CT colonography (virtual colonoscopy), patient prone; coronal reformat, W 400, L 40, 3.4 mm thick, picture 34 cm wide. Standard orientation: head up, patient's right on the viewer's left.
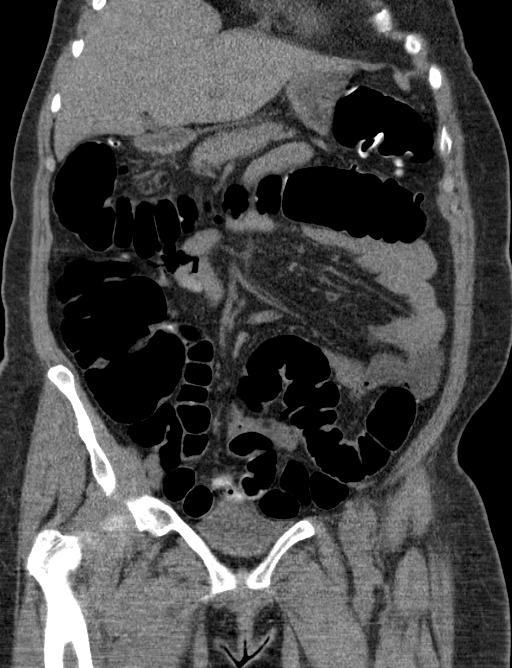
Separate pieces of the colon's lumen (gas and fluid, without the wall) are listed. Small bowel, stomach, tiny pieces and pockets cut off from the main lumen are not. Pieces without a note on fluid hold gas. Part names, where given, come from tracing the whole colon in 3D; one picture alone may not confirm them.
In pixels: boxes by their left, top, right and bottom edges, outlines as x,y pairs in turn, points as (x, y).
The open lumen of the colon shows in 14 places.
| Part | Side | Place | Width | Content |
| --- | --- | --- | --- | --- |
| transverse colon running into the hepatic flexure | on the patient's right | (l=55, t=145, r=113, b=248) | 3.4 cm | gas |
| ascending colon near the cecum | on the patient's right | outline (102,260,123,262,127,265,128,272,122,275,101,274,100,277,98,274,95,276,97,280,92,279,90,283,83,286,81,290,72,296,66,296,62,299,58,296,58,288,60,287,62,278,77,271,79,267,81,269,86,266,103,265,107,262) | 1.3 cm | part gas, part fluid |
| cecum near the ascending colon | on the patient's right | outline (134,278,149,280,158,288,164,313,146,322,143,325,147,331,136,336,117,356,132,356,148,349,159,331,181,346,182,360,172,388,157,397,148,414,120,420,101,404,87,379,89,371,103,371,119,358,99,353,82,366,77,356,82,349,70,347,63,324,66,320,88,322,94,317,92,312,66,312,88,290) | 4.0 cm | gas |
| transverse colon | on the patient's right | (l=117, t=203, r=130, b=243) | 0.9 cm | gas |
| transverse colon | on the patient's right | (l=135, t=206, r=155, b=255) | 1.2 cm | gas |
| transverse colon | on the patient's right | (l=157, t=203, r=178, b=252) | 1.3 cm | gas |
| transverse colon | on the patient's right | (l=180, t=202, r=192, b=216) | 0.8 cm | gas |
| transverse colon | near the midline | (l=226, t=191, r=242, b=213) | 0.6 cm | gas |
| sigmoid colon | on the patient's left | outline (288,337,311,345,324,358,327,375,313,382,312,387,320,389,331,383,337,398,334,405,316,409,319,414,332,412,334,417,314,431,328,434,336,430,340,436,335,446,345,446,355,453,361,476,343,480,318,463,309,449,306,427,293,420,307,407,305,402,282,417,290,407,285,396,295,381,293,376,287,376,285,360,275,368,278,389,271,398,251,402,245,392,245,382,251,377,249,365,256,352,274,339) | 2.4 cm | gas |
| transverse colon | near the midline | (l=259, t=179, r=279, b=211) | 1.3 cm | gas |
| transverse colon | on the patient's left | (l=284, t=168, r=423, b=240) | 3.9 cm | gas |
| left colic (splenic) flexure | on the patient's left | outline (362,89,408,108,428,129,427,150,422,154,410,148,399,153,382,152,381,147,387,139,384,130,377,131,377,135,373,133,353,139,349,144,340,140,336,127,339,104) | 3.0 cm | gas |
| sigmoid colon | on the patient's left | outline (360,438,369,438,376,446,385,453,383,462,379,464,375,469,370,471,367,470,365,466,365,457,363,451,364,450,360,442) | 1.3 cm | gas |
| junction of the sigmoid and descending colon | on the patient's left | (l=368, t=390, r=413, b=447) | 2.5 cm | gas |